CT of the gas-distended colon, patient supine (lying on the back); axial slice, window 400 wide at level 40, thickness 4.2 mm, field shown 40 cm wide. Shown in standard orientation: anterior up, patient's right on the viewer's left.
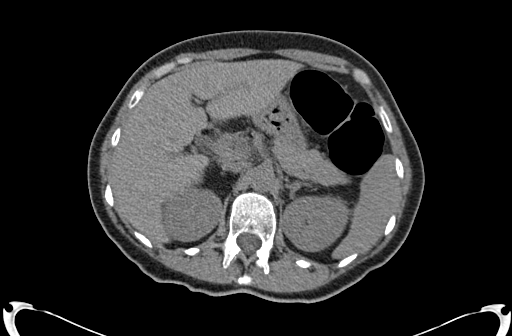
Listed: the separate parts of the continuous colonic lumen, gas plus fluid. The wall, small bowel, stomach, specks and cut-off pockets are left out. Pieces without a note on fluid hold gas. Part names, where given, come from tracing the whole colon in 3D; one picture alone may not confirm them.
In pixels: boxes by their left, top, right and bottom edges, outlines as x,y pairs in turn, points as (x, y).
Height: about 12 cm above the top of the iliac crests. The open lumen of the colon shows in 2 places.
| Part | Side | Place | Width |
| --- | --- | --- | --- |
| left colic (splenic) flexure running into the transverse colon | on the patient's left | (l=292, t=71, r=351, b=132) | 3.6 cm |
| descending colon running into the left colic (splenic) flexure | on the patient's left | outline (359,104,366,104,371,109,372,113,363,117,377,122,382,140,376,149,379,153,369,166,362,172,354,173,343,169,335,162,337,155,335,151,330,150,329,139,345,124,356,118,352,114) | 3.3 cm |
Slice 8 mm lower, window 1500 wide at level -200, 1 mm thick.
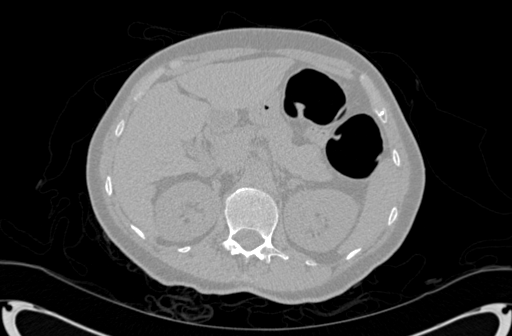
Colon lumen: 2 pieces.
| Part | Side | Place | Width |
| --- | --- | --- | --- |
| left colic (splenic) flexure running into the transverse colon | on the patient's left | (l=284, t=69, r=344, b=124) | 3.0 cm |
| descending colon near the left colic (splenic) flexure | on the patient's left | (l=326, t=114, r=381, b=177) | 3.3 cm |
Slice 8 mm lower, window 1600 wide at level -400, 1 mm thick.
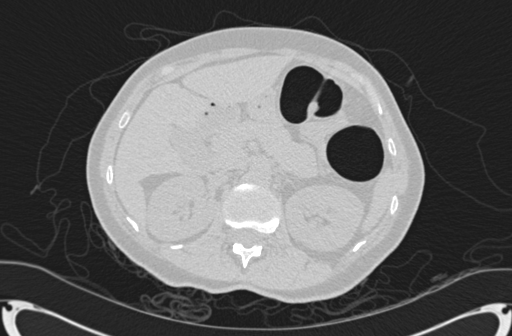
The open lumen of the colon shows in 2 places.
| Part | Side | Place | Width |
| --- | --- | --- | --- |
| left colic (splenic) flexure running into the transverse colon | on the patient's left | (l=280, t=66, r=341, b=122) | 2.6 cm |
| descending colon near the left colic (splenic) flexure | on the patient's left | (l=327, t=126, r=382, b=180) | 4.1 cm |